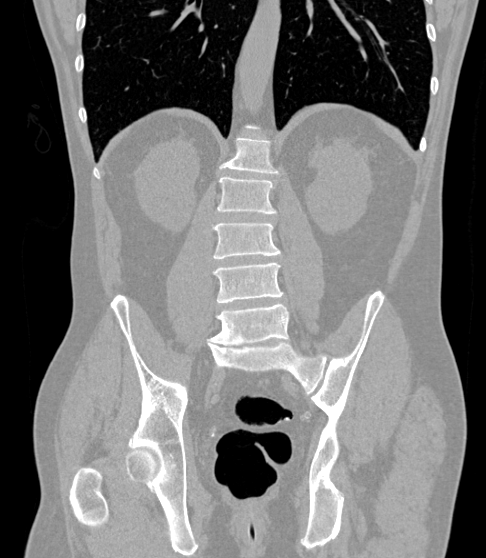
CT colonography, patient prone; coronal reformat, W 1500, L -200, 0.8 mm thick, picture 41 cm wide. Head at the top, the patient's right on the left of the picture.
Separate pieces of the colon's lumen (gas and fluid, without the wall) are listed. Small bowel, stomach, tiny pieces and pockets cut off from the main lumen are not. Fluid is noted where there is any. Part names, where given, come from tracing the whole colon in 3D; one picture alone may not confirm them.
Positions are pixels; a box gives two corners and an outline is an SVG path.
Colon lumen: 2 pieces.
1. Rectum, near the midline: x1=215 y1=429 x2=290 y2=498; 4.0 cm wide.
2. Sigmoid colon, near the midline: x1=236 y1=397 x2=291 y2=424; 2.1 cm wide.